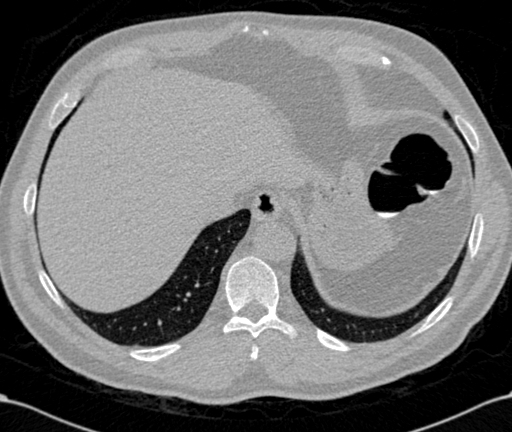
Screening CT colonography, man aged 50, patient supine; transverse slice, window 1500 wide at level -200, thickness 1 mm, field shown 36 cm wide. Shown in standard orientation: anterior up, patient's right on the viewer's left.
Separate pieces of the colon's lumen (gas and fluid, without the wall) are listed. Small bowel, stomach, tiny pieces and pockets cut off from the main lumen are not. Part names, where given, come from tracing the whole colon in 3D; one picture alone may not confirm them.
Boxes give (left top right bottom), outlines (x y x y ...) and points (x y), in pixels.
Level: about 21 cm above the iliac crests. The open lumen of the colon shows in one place.
1. Left colic (splenic) flexure, on the patient's left: outline (414 134 430 137 446 153 445 159 450 163 449 176 435 193 416 182 413 185 424 197 422 200 407 204 393 216 380 216 369 198 371 176 375 171 386 176 399 175 382 166 392 162 391 154 399 141); 3.3 cm wide; under 5% fluid, tagged (480 HU), up to 6 mm deep, fluid at (376 210 397 217).